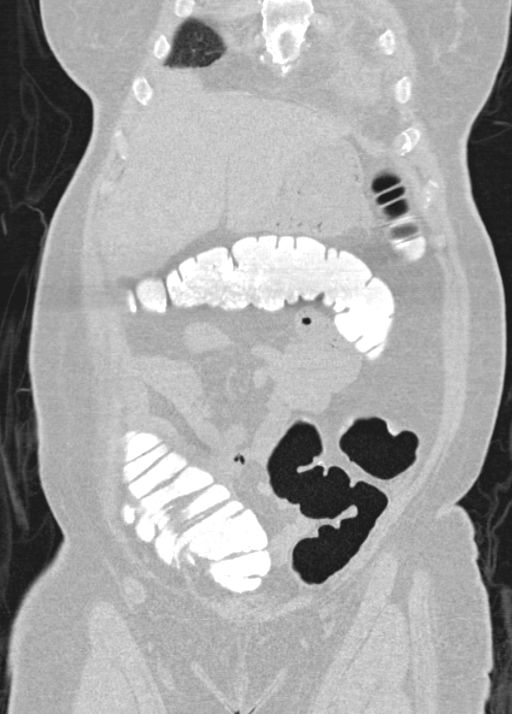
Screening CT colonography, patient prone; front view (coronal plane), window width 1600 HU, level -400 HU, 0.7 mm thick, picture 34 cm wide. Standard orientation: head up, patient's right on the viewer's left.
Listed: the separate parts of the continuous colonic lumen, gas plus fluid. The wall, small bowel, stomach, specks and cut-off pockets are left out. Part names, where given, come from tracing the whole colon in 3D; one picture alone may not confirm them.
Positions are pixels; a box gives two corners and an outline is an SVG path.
8 separate pieces of colon lumen.
1. Stretch from the ascending colon to the cecum, on the patient's right: outline M129 433L153 436L156 447L162 445L166 454H178L186 460L182 473L197 468L210 474V488L224 486L229 491L228 501L241 503L245 512L254 515L265 541L230 555L244 556L259 548L267 551L271 562L263 575L242 577L260 579L257 587L236 590L217 581L209 572L214 561L204 558V553L190 552L192 561L181 555L178 560L167 562L153 541L138 535L139 517L134 523L126 522L122 509L136 503L124 470Z; 5.2 cm wide; filled with fluid, tagged bright, near 500 HU.
2. Transverse colon, across the midline: outline M264 236L306 237L328 248L343 250L367 267L369 278H377L385 285L392 297L393 311L384 340L373 347L379 348L376 353L360 351L354 341L340 333L334 322L338 313L332 305L325 304L322 294L313 299L285 301L274 310L252 304L237 308L169 304L159 312L147 310L137 299L132 310L124 300L128 295L136 299L144 282H163L167 288L171 271L187 259L213 248L233 246L243 238Z; 4.7 cm wide; fluid-filled, almost no gas, tagged bright, near 400 HU.
3. Sigmoid colon, on the patient's left: outline M297 424L312 426L323 449L312 456L310 463L298 465L297 473L321 466L325 477L329 468L338 467L346 474L349 488L363 482L382 492L387 501L356 552L318 583L305 581L295 569L296 545L303 539L317 538L321 526L339 529L341 520L357 516L358 507L351 503L333 518L312 517L302 512L299 502L276 493L269 461L287 432Z; 2.8 cm wide; a trace of fluid.
4. Sigmoid colon near the descending colon, on the patient's left: x1=340 y1=418 x2=417 y2=478; 3.0 cm wide; almost all gas.
5. Transverse colon near the splenic flexure, on the patient's left: x1=373 y1=176 x2=397 y2=190; 0.8 cm wide; filled with gas.
6. Transverse colon, on the patient's left: x1=378 y1=188 x2=402 y2=202; 0.5 cm wide; gas only.
7. Transverse colon, on the patient's left: x1=386 y1=201 x2=405 y2=215; 0.8 cm wide; no fluid.
8. Transverse colon, on the patient's left: x1=391 y1=220 x2=425 y2=257; 1.7 cm wide; part gas, part fluid.